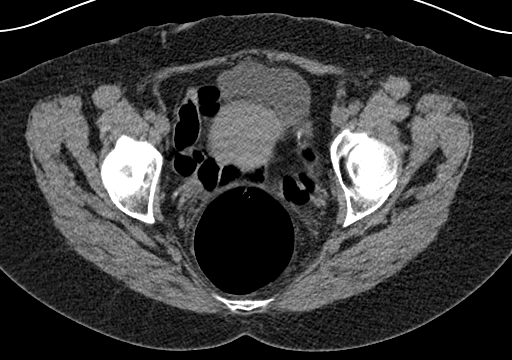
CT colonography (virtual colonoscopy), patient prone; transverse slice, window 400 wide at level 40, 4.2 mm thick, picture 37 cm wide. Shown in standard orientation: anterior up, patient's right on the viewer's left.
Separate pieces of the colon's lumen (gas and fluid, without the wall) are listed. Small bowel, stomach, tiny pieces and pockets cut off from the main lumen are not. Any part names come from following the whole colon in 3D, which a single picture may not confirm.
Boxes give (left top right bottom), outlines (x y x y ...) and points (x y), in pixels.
Height: about 12 cm below the top of the iliac crests. Colon lumen: 2 pieces.
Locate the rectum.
Near the midline, (195 190 291 292), 6.6 cm wide, filled with gas.
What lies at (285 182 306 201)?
Sigmoid colon, 0.7 cm wide, gas-filled, no fluid.